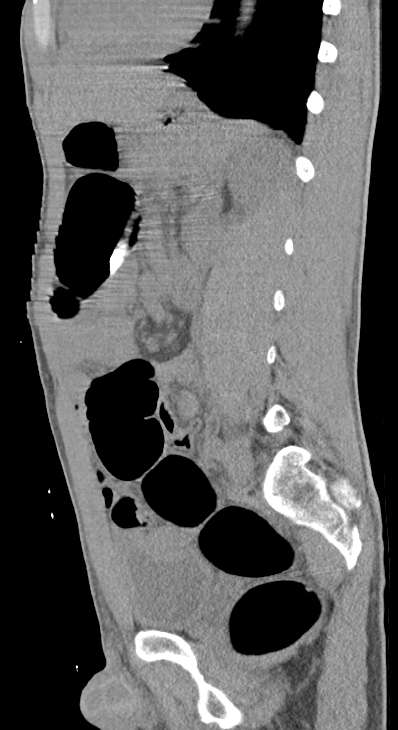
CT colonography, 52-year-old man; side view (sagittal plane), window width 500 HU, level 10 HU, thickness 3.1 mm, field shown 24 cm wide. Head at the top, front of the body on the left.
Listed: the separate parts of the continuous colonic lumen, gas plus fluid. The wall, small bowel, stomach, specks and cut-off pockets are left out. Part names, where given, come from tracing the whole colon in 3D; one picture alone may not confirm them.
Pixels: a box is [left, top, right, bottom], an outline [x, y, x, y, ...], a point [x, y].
Position: supine (lying on the back), as the fluid layers on the posterior side.
The plane lies 3 cm left of the midline. 6 separate pieces of colon lumen.
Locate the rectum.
[232, 583, 317, 652], 3.8 cm wide, gas-filled, no fluid.
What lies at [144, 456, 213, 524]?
Sigmoid colon, 3.5 cm wide, no fluid.
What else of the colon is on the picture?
Transverse colon, [53, 293, 75, 316], 0.9 cm wide, no fluid.
Transverse colon, [56, 175, 132, 295], 3.7 cm wide, about 5% fluid, tagged (510 HU), up to 11 mm deep, fluid at [108, 242, 125, 270].
Sigmoid colon, [86, 361, 162, 477], 3.5 cm wide, no fluid.
Rectosigmoid region, [201, 508, 291, 575], 3.8 cm wide, no fluid.